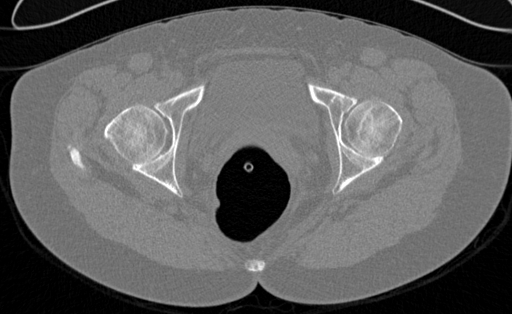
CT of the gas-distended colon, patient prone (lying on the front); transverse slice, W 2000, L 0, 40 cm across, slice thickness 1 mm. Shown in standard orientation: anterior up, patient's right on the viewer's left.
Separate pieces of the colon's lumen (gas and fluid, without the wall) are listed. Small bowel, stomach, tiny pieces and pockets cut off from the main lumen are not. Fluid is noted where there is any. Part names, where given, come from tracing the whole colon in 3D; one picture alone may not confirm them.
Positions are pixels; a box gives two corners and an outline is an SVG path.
Level: about 14 cm below the top of the iliac crests. The open lumen of the colon shows in one place.
1. Rectum, near the midline: x1=216 y1=147 x2=289 y2=240; 5.5 cm wide.